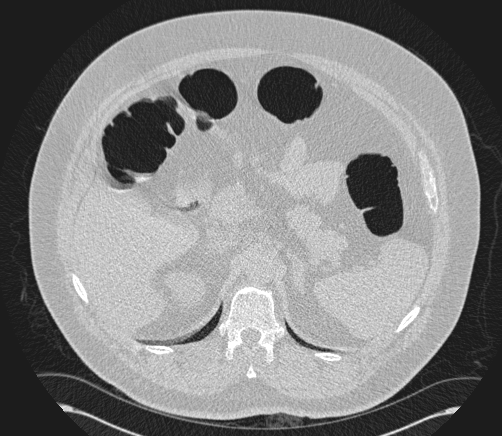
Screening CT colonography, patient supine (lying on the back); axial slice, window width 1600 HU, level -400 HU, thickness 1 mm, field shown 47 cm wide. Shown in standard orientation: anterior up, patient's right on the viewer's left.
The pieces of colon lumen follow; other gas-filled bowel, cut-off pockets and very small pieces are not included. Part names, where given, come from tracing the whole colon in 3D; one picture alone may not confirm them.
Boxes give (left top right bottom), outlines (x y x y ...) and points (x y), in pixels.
The slice lies about 15 cm above the top of the iliac crests. Colon lumen: 5 pieces.
| Part | Side | Place | Width | Content |
| --- | --- | --- | --- | --- |
| right colic (hepatic) flexure running into the ascending colon | on the patient's right | outline (172 98 183 127 176 134 170 122 165 122 167 132 174 137 170 147 163 147 165 157 150 172 119 167 127 175 125 178 133 181 119 181 108 169 102 143 105 129 109 125 113 127 113 120 121 113 131 117 129 108 133 104 158 100 166 104 169 100 171 103) | 5.0 cm | gas-filled, no fluid |
| transverse colon | on the patient's right | (179 69 236 118) | 3.9 cm | filled with gas |
| transverse colon | on the patient's right | (197 120 207 129) | 0.6 cm | gas-filled, no fluid |
| transverse colon | on the patient's left | (258 67 321 122) | 4.8 cm | no fluid |
| descending colon | on the patient's left | (346 154 402 235) | 4.5 cm | filled with gas |
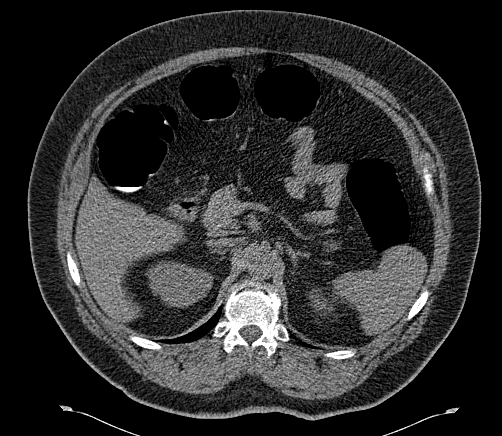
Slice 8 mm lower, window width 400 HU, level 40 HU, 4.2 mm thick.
6 separate pieces of colon lumen.
| Part | Side | Place | Width | Content |
| --- | --- | --- | --- | --- |
| ascending colon near the right colic (hepatic) flexure | on the patient's right | (98 106 171 191) | 5.5 cm | a little fluid, tagged (520 HU), up to 7 mm deep, fluid at (115 185 139 191) |
| right colic (hepatic) flexure | on the patient's right | (165 112 173 121) | 0.6 cm | filled with gas |
| transverse colon | on the patient's right | (182 67 238 118) | 4.2 cm | gas-filled, no fluid |
| transverse colon | near the midline | (256 75 264 96) | 0.6 cm | no fluid |
| transverse colon | on the patient's left | (263 66 317 119) | 4.2 cm | gas only |
| descending colon | on the patient's left | (347 161 408 247) | 4.3 cm | no fluid |
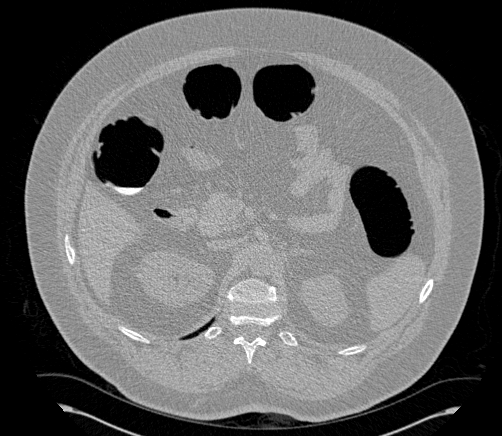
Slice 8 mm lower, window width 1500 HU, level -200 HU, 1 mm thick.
4 separate pieces of colon lumen.
| Part | Side | Place | Width | Content |
| --- | --- | --- | --- | --- |
| ascending colon | on the patient's right | (93 117 162 193) | 5.0 cm | 5% of it is fluid, contrast-tagged, about 570 HU, fluid at (107 182 141 193) |
| transverse colon | on the patient's right | (183 64 240 118) | 4.5 cm | gas only |
| transverse colon | on the patient's left | (253 65 314 120) | 4.6 cm | gas only |
| descending colon | on the patient's left | (350 167 413 256) | 4.4 cm | gas only |